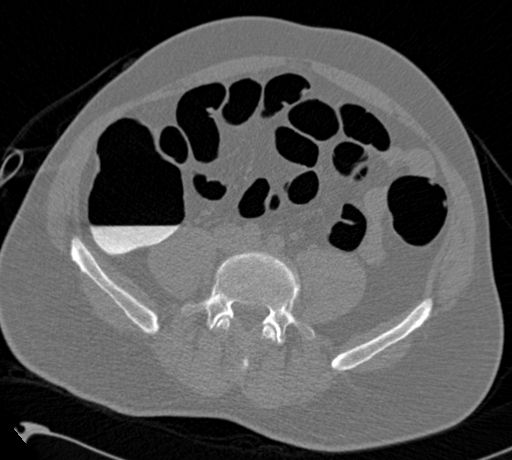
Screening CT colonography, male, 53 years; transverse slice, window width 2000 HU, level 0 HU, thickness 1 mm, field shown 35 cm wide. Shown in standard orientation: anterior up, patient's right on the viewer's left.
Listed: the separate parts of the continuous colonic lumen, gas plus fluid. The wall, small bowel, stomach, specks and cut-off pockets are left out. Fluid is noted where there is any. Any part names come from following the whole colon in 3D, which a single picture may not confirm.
In pixels: boxes by their left, top, right and bottom edges, outlines as x,y pairs in turn, points as (x, y).
Patient supine: fluid settles along the posterior wall.
Level: about 1 cm below the top of the iliac crests. Colon lumen: 2 pieces.
1. Cecum, on the patient's right: (l=89, t=118, r=183, b=254); 6.1 cm wide; 20% of it is fluid, contrast-tagged, about 650 HU, up to 21 mm deep, fluid at (l=91, t=224, r=179, b=254).
2. Sigmoid-descending junction, on the patient's left: (l=388, t=176, r=446, b=244); 3.4 cm wide.